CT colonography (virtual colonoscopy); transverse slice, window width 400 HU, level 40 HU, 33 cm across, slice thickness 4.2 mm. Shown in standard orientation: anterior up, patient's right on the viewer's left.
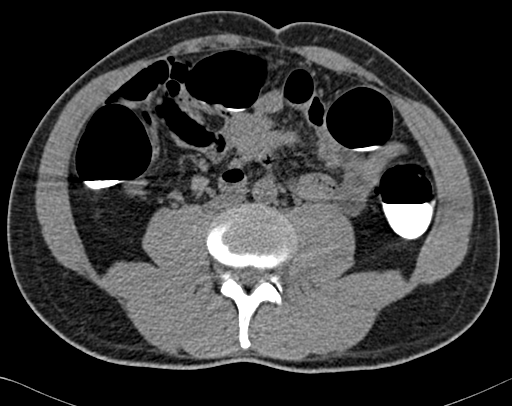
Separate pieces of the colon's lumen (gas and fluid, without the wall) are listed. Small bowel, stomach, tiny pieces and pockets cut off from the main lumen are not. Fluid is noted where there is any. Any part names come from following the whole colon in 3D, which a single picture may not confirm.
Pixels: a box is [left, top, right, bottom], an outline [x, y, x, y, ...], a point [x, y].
Patient supine (face up): fluid settles along the back wall.
Height: about 3 cm above the iliac crests. Colon lumen: 4 pieces.
1. Ascending colon, on the patient's right: [77, 105, 150, 187]; 4.2 cm wide; 5% of it is fluid, contrast-tagged, about 1160 HU, up to 6 mm deep, fluid at [85, 179, 121, 187].
2. Transverse colon, near the midline: [187, 52, 258, 107]; 3.1 cm wide.
3. Transverse colon, on the patient's left: [328, 89, 391, 151]; 3.4 cm wide; under 5% fluid, tagged bright, near 500 HU, up to 4 mm deep, fluid at [352, 145, 373, 151].
4. Descending colon, on the patient's left: [381, 166, 429, 237]; 2.8 cm wide; 50% of it is fluid, contrast-tagged, about 1000 HU, up to 24 mm deep, fluid at [383, 201, 427, 237].